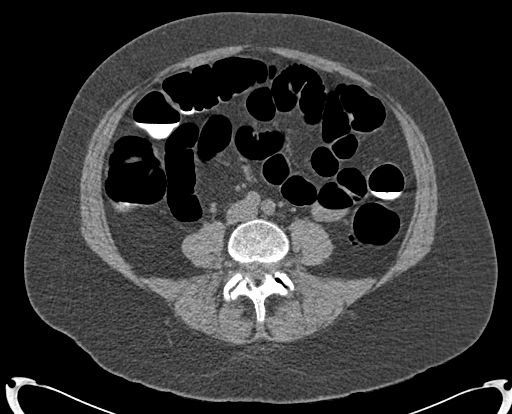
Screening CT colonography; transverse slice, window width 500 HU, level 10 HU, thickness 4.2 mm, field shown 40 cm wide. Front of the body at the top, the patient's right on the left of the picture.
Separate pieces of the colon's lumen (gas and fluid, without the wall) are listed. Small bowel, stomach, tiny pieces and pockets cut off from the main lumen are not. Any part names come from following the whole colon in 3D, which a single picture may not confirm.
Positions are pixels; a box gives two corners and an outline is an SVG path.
Patient supine (face up): fluid settles along the posterior wall.
Level: about 1 cm above the top of the iliac crests. The open lumen of the colon shows in 7 places.
| Part | Side | Place | Width | Content |
| --- | --- | --- | --- | --- |
| ascending colon | on the patient's right | x1=106 y1=163 x2=164 y2=202 | 2.7 cm | filled with gas |
| ascending colon near the cecum | on the patient's right | x1=118 y1=137 x2=149 y2=153 | 1.1 cm | gas-filled, no fluid |
| transverse colon | on the patient's right | outline M151 93H158L163 101L178 116L175 125L163 137L154 136L146 128L137 124L135 118L134 112L136 107Z | 2.5 cm | fluid fills about 30%, tagged (790 HU), up to 13 mm deep, fluid at x1=137 y1=121 x2=175 y2=137 |
| transverse colon | on the patient's right | outline M233 58L250 60L254 67L256 62L261 63L266 70L264 79L259 80L256 68L253 81L244 88L234 91L227 99L217 94L216 103L209 107L203 105L200 109L194 104L189 109H183L163 86L171 77L184 73L191 76L195 69L203 66L212 70L217 62Z | 2.6 cm | gas, with bright residue at its wall |
| transverse colon | on the patient's left | outline M350 86L359 88L368 97L380 103L384 115L377 126L366 130L354 128L353 123L357 119L353 109H347L342 100L344 92Z | 2.2 cm | gas only |
| descending colon | on the patient's left | x1=354 y1=204 x2=398 y2=243 | 2.5 cm | gas only |
| transverse colon | on the patient's left | x1=370 y1=165 x2=402 y2=198 | 2.5 cm | fluid fills about 20%, contrast-tagged, about 750 HU, up to 7 mm deep, fluid at x1=373 y1=190 x2=399 y2=198 |
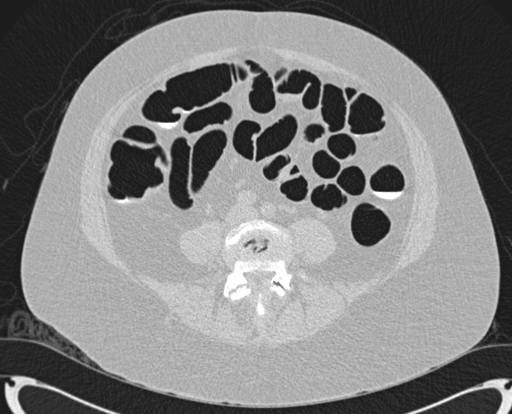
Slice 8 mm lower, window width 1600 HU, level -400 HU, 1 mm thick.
Colon lumen: 6 pieces.
| Part | Side | Place | Width | Content |
| --- | --- | --- | --- | --- |
| ascending colon | on the patient's right | x1=109 y1=141 x2=164 y2=198 | 3.3 cm | gas, with bright residue at its wall |
| ascending colon near the cecum | on the patient's right | x1=123 y1=126 x2=154 y2=142 | 1.1 cm | gas-filled, no fluid |
| transverse colon | on the patient's right | outline M217 64H226L229 67L231 84L227 90L190 109L174 106L170 112L179 114V117L170 127L158 125L144 115L143 108L147 99L157 91L164 93L170 79Z | 2.7 cm | fluid fills about 5%, tagged (580 HU), up to 5 mm deep, fluid at x1=154 y1=121 x2=175 y2=127 |
| transverse colon | on the patient's left | x1=348 y1=94 x2=384 y2=133 | 2.4 cm | gas only |
| descending colon near the sigmoid colon | on the patient's left | x1=352 y1=204 x2=389 y2=245 | 2.6 cm | gas-filled, no fluid |
| transverse colon | on the patient's left | x1=370 y1=166 x2=403 y2=197 | 2.4 cm | 20% of it is fluid, contrast-tagged, about 790 HU, up to 6 mm deep, fluid at x1=374 y1=190 x2=400 y2=197 |
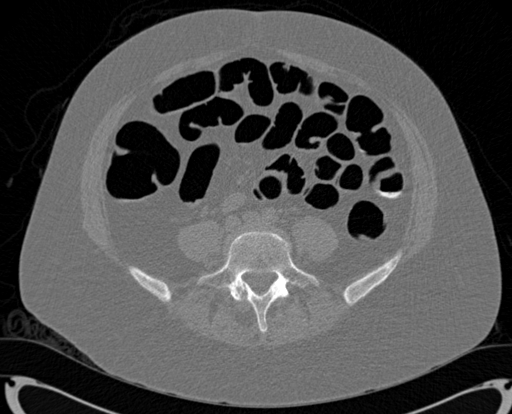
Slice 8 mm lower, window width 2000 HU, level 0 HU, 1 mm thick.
7 separate pieces of colon lumen.
| Part | Side | Place | Width | Content |
| --- | --- | --- | --- | --- |
| ascending colon near the cecum | on the patient's right | x1=106 y1=121 x2=179 y2=198 | 3.3 cm | gas only |
| transverse colon | on the patient's right | outline M203 71L211 72L213 76L214 89L210 95L185 106L164 112L156 109L153 100L157 95L161 96L165 88L181 78Z | 2.1 cm | filled with gas |
| sigmoid colon | near the midline | x1=260 y1=177 x2=280 y2=198 | 1.5 cm | no fluid |
| transverse colon | on the patient's left | outline M356 96L368 98L380 110L381 120L369 130L371 133H375L381 128L385 129L389 135V149L387 151L377 154L367 153L357 139L362 133L358 130H350L347 127L349 104Z | 2.4 cm | filled with gas |
| junction of the sigmoid and descending colon | on the patient's left | x1=348 y1=201 x2=383 y2=237 | 2.5 cm | gas only |
| transverse colon | on the patient's left | x1=370 y1=157 x2=393 y2=179 | 0.9 cm | gas only |
| transverse colon | on the patient's left | x1=379 y1=174 x2=401 y2=197 | 1.6 cm | about 30% fluid, tagged (690 HU), up to 7 mm deep, fluid at x1=379 y1=189 x2=400 y2=197 |